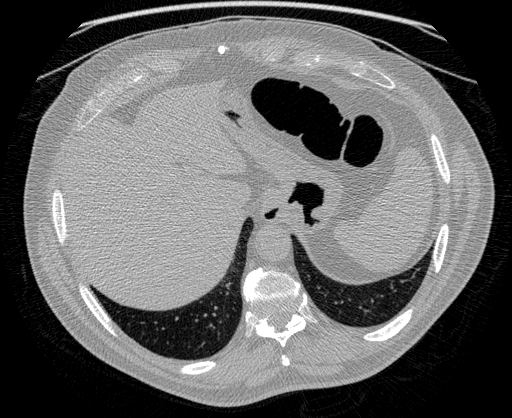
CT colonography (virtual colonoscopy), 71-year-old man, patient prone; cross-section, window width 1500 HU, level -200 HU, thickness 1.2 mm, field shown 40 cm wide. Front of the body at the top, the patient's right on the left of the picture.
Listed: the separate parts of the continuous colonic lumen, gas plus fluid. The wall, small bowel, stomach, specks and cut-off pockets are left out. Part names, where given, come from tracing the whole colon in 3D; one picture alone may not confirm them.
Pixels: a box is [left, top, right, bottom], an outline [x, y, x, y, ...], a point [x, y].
Height: about 19 cm above the iliac crests. Colon lumen: 2 pieces.
Splenic flexure running into the transverse colon, on the patient's left, at outline [264, 79, 297, 82, 299, 89, 308, 87, 328, 99, 342, 117, 338, 125, 342, 126, 346, 120, 349, 122, 337, 158, 315, 154, 303, 143, 303, 132, 296, 135, 276, 128, 258, 111, 252, 101, 252, 90]: 3.5 cm wide, gas only. Splenic flexure, on the patient's left, at [344, 115, 382, 166]: 2.5 cm wide, no fluid.